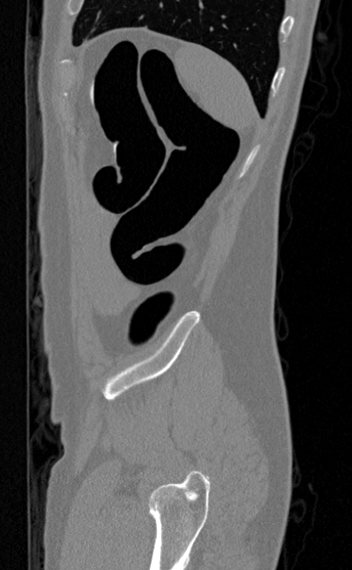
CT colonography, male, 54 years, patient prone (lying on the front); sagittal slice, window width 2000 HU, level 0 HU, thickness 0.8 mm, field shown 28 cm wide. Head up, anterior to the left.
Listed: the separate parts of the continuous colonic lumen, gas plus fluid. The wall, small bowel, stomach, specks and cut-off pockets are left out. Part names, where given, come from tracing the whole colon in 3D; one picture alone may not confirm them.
Pixels: a box is [left, top, right, bottom], an outline [x, y, x, y, ...], a point [x, y].
The plane lies 11 cm left of the midline. Colon lumen: 3 pieces.
Loop of colon at outline [124, 41, 136, 49, 136, 89, 163, 144, 164, 157, 141, 197, 116, 213, 100, 204, 93, 181, 104, 167, 112, 167, 116, 182, 122, 181, 117, 163, 119, 141, 106, 135, 90, 90, 110, 51]: 3.7 cm wide, a little fluid, tagged (610 HU), up to 4 mm deep, fluid at [90, 84, 94, 99]. Loop of colon at outline [150, 50, 165, 54, 185, 93, 204, 113, 237, 134, 238, 147, 218, 184, 188, 221, 130, 255, 134, 260, 155, 247, 173, 244, 183, 249, 180, 262, 167, 275, 141, 283, 128, 278, 117, 264, 111, 250, 114, 229, 123, 215, 148, 197, 172, 151, 187, 148, 175, 144, 167, 135, 147, 97, 141, 79, 141, 59]: 4.1 cm wide, no fluid. Loop of colon at outline [160, 293, 169, 293, 172, 296, 172, 301, 167, 312, 158, 321, 154, 331, 147, 339, 139, 343, 134, 343, 129, 336, 130, 324, 134, 313, 147, 299]: 2.0 cm wide, gas only.